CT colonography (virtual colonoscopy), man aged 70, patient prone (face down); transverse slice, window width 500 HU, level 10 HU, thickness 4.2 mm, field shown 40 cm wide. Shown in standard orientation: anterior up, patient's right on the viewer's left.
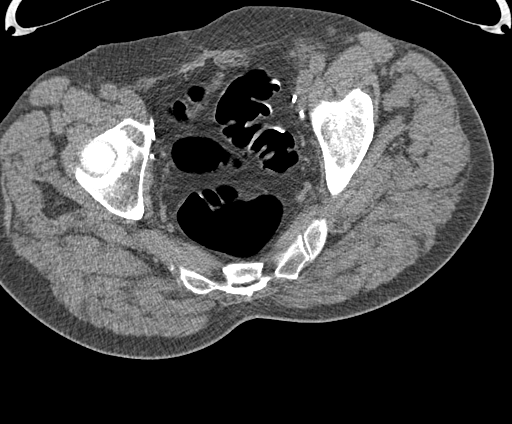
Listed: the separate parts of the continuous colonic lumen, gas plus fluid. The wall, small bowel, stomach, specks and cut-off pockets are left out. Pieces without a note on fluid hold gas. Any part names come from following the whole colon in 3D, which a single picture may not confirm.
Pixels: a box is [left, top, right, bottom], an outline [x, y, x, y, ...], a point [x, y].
Height: about 13 cm below the iliac crests. 6 separate pieces of colon lumen.
Sigmoid colon, on the patient's right, at [173, 139, 221, 169]: 2.3 cm wide. Rectum near the sigmoid colon, near the midline, at [178, 194, 280, 255]: 3.9 cm wide. Upper rectum or lowest sigmoid colon at [205, 191, 218, 203]: 0.6 cm wide. Sigmoid colon, near the midline, at outline [253, 71, 262, 73, 270, 88, 270, 93, 265, 97, 251, 94, 248, 99, 251, 103, 265, 106, 268, 111, 264, 113, 260, 110, 255, 116, 241, 123, 244, 130, 255, 130, 247, 143, 240, 145, 234, 142, 234, 134, 224, 131, 239, 125, 241, 121, 229, 116, 221, 122, 216, 115, 221, 99, 234, 81]: 2.2 cm wide, gas, with bright residue at its wall. Sigmoid colon near the rectum, on the patient's right, at [219, 190, 232, 198]: 0.7 cm wide. Sigmoid colon, near the midline, at outline [269, 130, 276, 131, 280, 134, 287, 133, 292, 139, 291, 144, 288, 143, 284, 146, 284, 151, 287, 155, 294, 153, 295, 160, 283, 170, 277, 170, 269, 166, 265, 166, 274, 157, 277, 151, 275, 147, 268, 148, 270, 145, 268, 141, 264, 142, 257, 150, 253, 148, 254, 143, 266, 131]: 1.3 cm wide, gas, with bright residue at its wall.